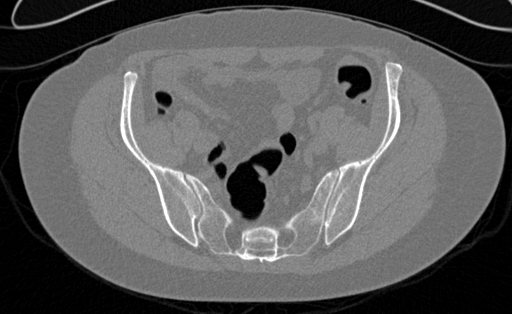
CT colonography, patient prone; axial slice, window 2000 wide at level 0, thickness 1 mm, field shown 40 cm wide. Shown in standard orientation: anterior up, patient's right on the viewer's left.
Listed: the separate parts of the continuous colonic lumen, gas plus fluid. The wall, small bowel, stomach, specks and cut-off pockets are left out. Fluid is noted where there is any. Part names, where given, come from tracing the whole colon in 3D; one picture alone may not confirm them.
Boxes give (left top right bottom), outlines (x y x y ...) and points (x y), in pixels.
The slice lies about 6 cm below the top of the iliac crests. 2 separate pieces of colon lumen.
Sigmoid colon, near the midline, at outline (268 150 279 151 281 153 280 161 270 174 265 167 258 163 254 162 251 165 257 173 257 179 263 184 265 192 262 208 256 216 248 218 232 204 232 197 227 188 228 179 240 164): 2.6 cm wide. Sigmoid colon, on the patient's left, at outline (349 66 364 68 367 71 370 79 369 87 365 90 360 91 353 97 348 96 346 93 352 86 352 84 347 80 340 81 338 77 339 70 343 67): 1.6 cm wide.